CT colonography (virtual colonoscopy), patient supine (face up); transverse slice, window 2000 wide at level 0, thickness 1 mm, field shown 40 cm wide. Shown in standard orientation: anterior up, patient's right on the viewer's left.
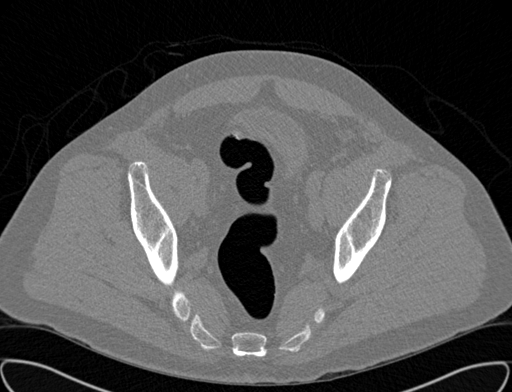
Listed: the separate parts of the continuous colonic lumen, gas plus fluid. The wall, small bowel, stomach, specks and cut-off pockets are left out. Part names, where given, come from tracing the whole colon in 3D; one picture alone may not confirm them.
In pixels: boxes by their left, top, right and bottom edges, outlines as x,y pairs in turn, points as (x, y).
Level: about 10 cm below the top of the iliac crests. 2 separate pieces of colon lumen.
1. Rectosigmoid region, near the midline: (l=218, t=214, r=276, b=318); 3.6 cm wide; gas only.
2. Sigmoid colon, near the midline: outline (227,137,238,141,244,139,255,141,266,149,273,166,270,178,263,182,263,186,268,190,264,201,249,202,239,192,237,176,249,169,252,162,246,161,238,167,227,165,220,153,221,145); 2.1 cm wide; gas-filled, no fluid.